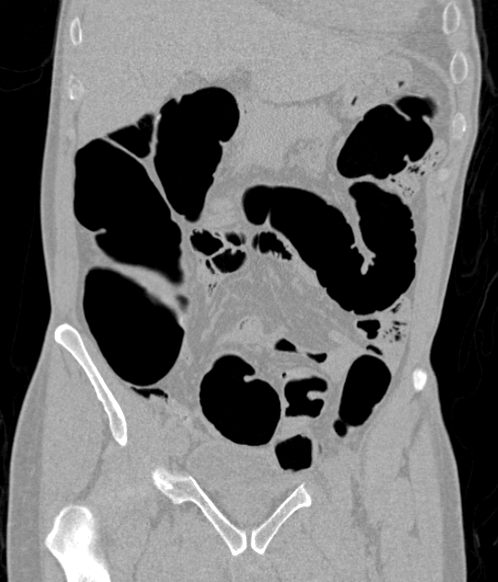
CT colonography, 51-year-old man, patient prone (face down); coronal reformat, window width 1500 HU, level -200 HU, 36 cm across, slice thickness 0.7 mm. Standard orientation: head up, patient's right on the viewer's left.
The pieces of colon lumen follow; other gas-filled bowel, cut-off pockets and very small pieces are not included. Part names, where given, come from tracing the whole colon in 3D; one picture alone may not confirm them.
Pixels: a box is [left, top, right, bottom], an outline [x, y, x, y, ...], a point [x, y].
10 separate pieces of colon lumen.
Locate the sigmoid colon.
Sigmoid colon near the rectum, near the midline, [200, 356, 279, 445], 4.5 cm wide, gas only; on the patient's left, [276, 435, 310, 469], 2.2 cm wide, gas only; on the patient's left, [285, 378, 326, 417], 1.5 cm wide, filled with gas; on the patient's left, outline [364, 355, 375, 357, 384, 364, 390, 376, 389, 382, 384, 394, 373, 404, 367, 417, 359, 424, 347, 423, 345, 432, 340, 435, 334, 425, 336, 421, 342, 420, 339, 411, 346, 379, 353, 363], 3.0 cm wide, gas only.
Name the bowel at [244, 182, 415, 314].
Transverse colon, 4.1 cm wide, gas only.
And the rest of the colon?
Ascending colon, on the patient's right, outline [96, 139, 138, 162, 163, 199, 169, 218, 180, 232, 178, 281, 149, 266, 115, 259, 96, 239, 107, 230, 89, 229, 77, 218, 75, 159, 80, 149], 5.5 cm wide, gas-filled, no fluid.
Cecum near the ascending colon, on the patient's right, [83, 270, 183, 385], 5.7 cm wide, no fluid.
Hepatic flexure, on the patient's right, outline [147, 115, 151, 117, 151, 133, 150, 139, 147, 142, 149, 151, 145, 156, 137, 156, 134, 152, 109, 136, 120, 129, 130, 126, 134, 126, 139, 129, 139, 122], 1.7 cm wide, gas only.
Transverse colon, on the patient's right, outline [208, 88, 230, 93, 238, 118, 230, 137, 217, 141, 221, 148, 219, 161, 198, 216, 191, 220, 177, 212, 168, 200, 154, 158, 162, 107, 173, 99, 178, 104, 184, 95], 4.6 cm wide, gas only.
Transverse colon near the left colic (splenic) flexure, on the patient's left, [337, 96, 432, 178], 4.1 cm wide, gas-filled, no fluid.